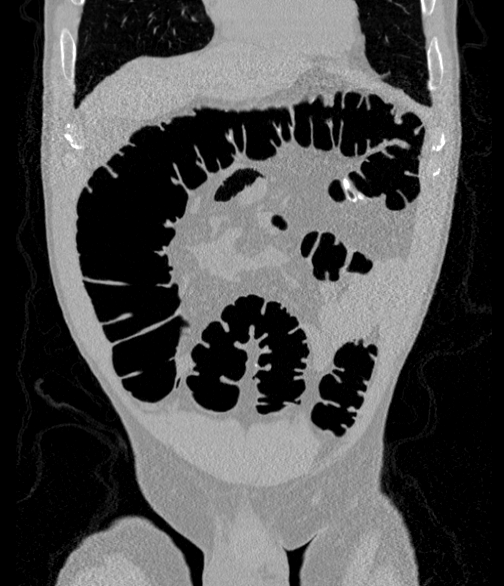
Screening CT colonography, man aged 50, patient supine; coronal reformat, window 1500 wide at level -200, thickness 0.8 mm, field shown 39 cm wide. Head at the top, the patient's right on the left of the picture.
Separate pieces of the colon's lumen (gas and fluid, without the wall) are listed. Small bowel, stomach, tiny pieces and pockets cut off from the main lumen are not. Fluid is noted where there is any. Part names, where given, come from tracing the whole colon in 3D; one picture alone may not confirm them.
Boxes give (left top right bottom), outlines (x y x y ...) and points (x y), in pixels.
Colon lumen: 9 pieces.
Colonic loop, on the patient's right, at outline (202 109 237 114 284 109 289 138 272 120 280 142 270 138 274 153 256 159 246 153 244 124 241 151 229 127 224 137 234 148 232 161 222 167 217 157 215 171 208 170 194 143 200 160 194 162 206 178 192 189 171 163 177 178 169 178 187 198 182 215 162 223 174 235 153 252 166 255 171 267 167 283 155 285 176 285 179 303 166 318 111 341 103 326 133 313 100 321 83 281 130 285 83 275 78 201 84 189 93 192 88 182 98 168 118 177 108 162 122 157 127 145 136 146 133 134 147 126 164 131 162 123 194 117): 6.6 cm wide. Colonic loop, on the patient's right, at outline (177 317 185 324 179 327 174 354 167 360 174 362 172 387 156 401 141 400 124 386 122 380 143 371 119 375 113 363 113 347 153 331): 3.0 cm wide. Colonic loop, across the midline, at outline (249 295 262 298 262 316 267 303 276 302 295 318 297 325 286 333 300 329 305 337 301 343 308 352 299 359 305 366 294 367 302 373 292 377 304 388 295 403 284 400 277 410 258 411 269 404 258 401 267 395 256 374 272 367 258 361 272 349 259 345 269 334 256 338 250 324 247 340 232 343 246 354 243 374 235 380 218 377 238 389 235 404 224 411 206 408 187 383 187 377 200 374 192 351 198 344 210 347 202 333 211 323 228 333 222 312): 2.6 cm wide. Colonic loop, on the patient's left, at outline (338 92 342 110 352 92 360 96 356 109 364 99 369 111 369 96 376 95 391 104 394 124 402 124 408 113 419 119 412 129 414 136 424 131 414 158 417 173 403 171 417 177 419 191 409 201 396 189 402 208 389 208 383 192 365 195 349 174 365 181 363 162 379 152 394 159 386 148 408 151 405 139 382 137 371 147 368 137 364 153 358 154 355 141 354 155 344 155 344 121 335 144 329 117 323 122 331 147 324 150 315 147 311 115 309 143 295 138 294 107 318 98 332 108): 2.7 cm wide. Colonic loop, on the patient's left, at (301 233 317 256): 0.8 cm wide. Colonic loop, on the patient's left, at (312 233 345 280): 2.0 cm wide. Colonic loop, on the patient's left, at outline (346 343 355 346 361 343 364 348 373 345 376 354 367 352 373 364 368 379 363 378 361 381 365 389 355 391 362 397 360 406 356 408 350 405 345 409 348 413 355 413 351 416 353 422 349 426 340 423 344 431 336 434 332 429 317 425 312 420 312 412 318 403 341 407 335 401 324 399 319 385 328 374 338 383 343 381 333 371 345 370 336 366 334 359 336 352): 2.2 cm wide. Colonic loop, on the patient's left, at outline (344 179 348 181 350 189 358 195 358 199 350 199 344 194 344 198 342 200 335 200 330 195 329 189 331 183 334 180 337 180 342 191 344 188): 1.2 cm wide, part gas, part fluid. Colonic loop, on the patient's left, at (349 252 371 273): 1.2 cm wide.